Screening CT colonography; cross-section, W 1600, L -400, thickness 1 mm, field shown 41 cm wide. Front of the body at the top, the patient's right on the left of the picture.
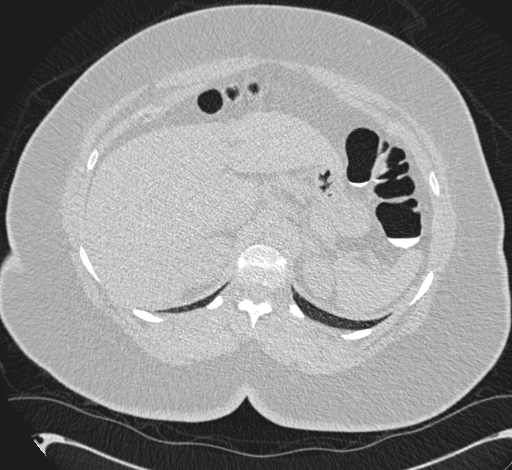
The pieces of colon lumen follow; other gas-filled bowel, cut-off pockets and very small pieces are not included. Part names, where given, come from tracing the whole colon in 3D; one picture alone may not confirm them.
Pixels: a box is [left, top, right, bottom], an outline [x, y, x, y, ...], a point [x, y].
Patient supine (lying on the back): fluid settles along the posterior wall.
Level: about 14 cm above the iliac crests. 4 separate pieces of colon lumen.
Colon, on the patient's right, at [198, 90, 221, 112]: 1.7 cm wide, no fluid. Colon, on the patient's left, at [346, 128, 378, 186]: 2.5 cm wide, about 5% fluid, contrast-tagged, about 600 HU, up to 5 mm deep, fluid at [351, 181, 367, 186]. Colon, on the patient's left, at outline [393, 148, 400, 149, 404, 153, 404, 158, 399, 160, 397, 164, 401, 165, 407, 163, 408, 166, 407, 170, 398, 174, 395, 179, 400, 180, 404, 177, 409, 177, 414, 187, 409, 194, 383, 197, 379, 196, 375, 189, 377, 185, 382, 184, 389, 179, 387, 177, 379, 178, 391, 168, 388, 166, 388, 158]: 1.4 cm wide, filled with gas. Colon, on the patient's left, at [376, 199, 420, 247]: 2.8 cm wide, fluid fills about 15%, contrast-tagged, about 960 HU, up to 10 mm deep, fluid at [389, 235, 418, 247].
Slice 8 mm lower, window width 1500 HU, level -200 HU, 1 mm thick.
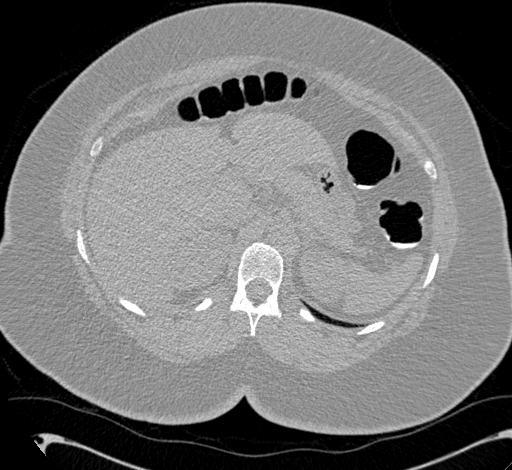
The open lumen of the colon shows in 7 places.
Colon, on the patient's right, at [178, 98, 198, 120]: 1.4 cm wide, filled with gas. Colon, on the patient's right, at [199, 79, 243, 117]: 1.9 cm wide, gas only. Colon, near the midline, at [244, 76, 263, 104]: 1.4 cm wide, gas-filled, no fluid. Colon, near the midline, at [264, 72, 286, 100]: 1.7 cm wide, gas only. Colon, on the patient's left, at [292, 78, 305, 97]: 1.1 cm wide, filled with gas. Colon, on the patient's left, at [346, 130, 393, 188]: 3.5 cm wide, a little fluid, tagged (740 HU), up to 5 mm deep, fluid at [357, 183, 371, 188]. Colon, on the patient's left, at [380, 201, 421, 248]: 2.6 cm wide, 10% of it is fluid, contrast-tagged, about 700 HU, up to 6 mm deep, fluid at [392, 241, 417, 248].
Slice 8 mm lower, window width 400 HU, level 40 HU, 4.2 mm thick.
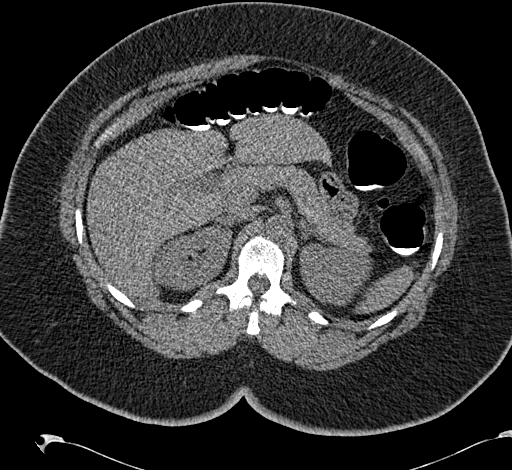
Colon lumen: 3 pieces.
Colon, across the midline, at outline [269, 70, 303, 74, 308, 85, 319, 79, 327, 85, 330, 94, 315, 109, 305, 109, 300, 103, 293, 112, 266, 110, 262, 103, 259, 111, 252, 111, 246, 105, 240, 118, 233, 117, 232, 111, 226, 109, 228, 122, 212, 122, 203, 129, 188, 127, 179, 117, 178, 100, 193, 93, 201, 97, 208, 92, 208, 86, 217, 88, 220, 81, 230, 76, 259, 75]: 3.1 cm wide, 10% of it is fluid, tagged (720 HU), fluid at [264, 104, 299, 112], [231, 113, 243, 118] and [191, 116, 229, 129]. Colon, on the patient's left, at [349, 132, 405, 189]: 3.7 cm wide, 5% of it is fluid, contrast-tagged, about 580 HU, up to 7 mm deep, fluid at [357, 181, 381, 189]. Colon, on the patient's left, at [381, 208, 424, 254]: 2.7 cm wide, fluid fills about 10%, contrast-tagged, about 790 HU, up to 7 mm deep, fluid at [393, 246, 418, 254].